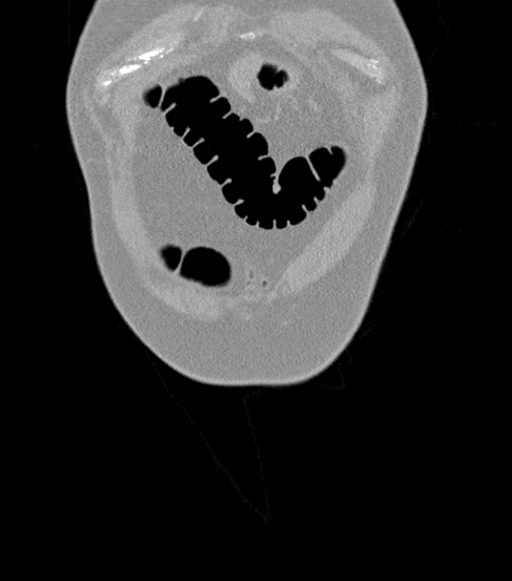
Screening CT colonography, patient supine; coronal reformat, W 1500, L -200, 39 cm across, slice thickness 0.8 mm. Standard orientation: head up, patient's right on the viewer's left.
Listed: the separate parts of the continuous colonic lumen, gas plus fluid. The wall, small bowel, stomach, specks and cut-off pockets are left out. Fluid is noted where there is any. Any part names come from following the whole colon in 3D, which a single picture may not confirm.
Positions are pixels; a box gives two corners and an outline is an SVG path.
4 separate pieces of colon lumen.
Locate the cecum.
On the patient's right, x1=162 y1=247 x2=180 y2=268, 1.2 cm wide; on the patient's right, x1=181 y1=248 x2=229 y2=285, 2.5 cm wide.
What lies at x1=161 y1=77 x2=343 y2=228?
Transverse colon, 3.0 cm wide.
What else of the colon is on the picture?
Transverse colon, on the patient's right, x1=146 y1=87 x2=160 y2=106, 1.0 cm wide.